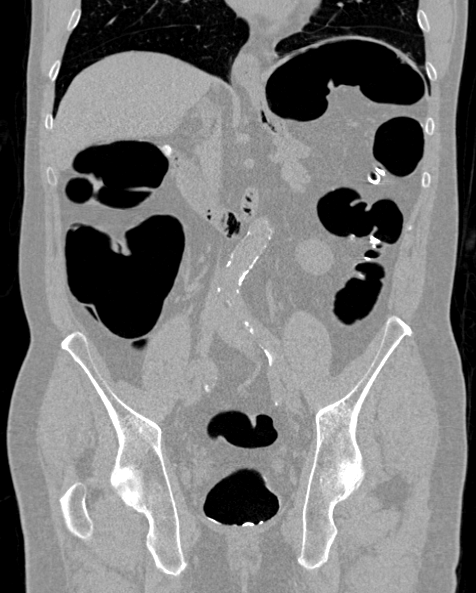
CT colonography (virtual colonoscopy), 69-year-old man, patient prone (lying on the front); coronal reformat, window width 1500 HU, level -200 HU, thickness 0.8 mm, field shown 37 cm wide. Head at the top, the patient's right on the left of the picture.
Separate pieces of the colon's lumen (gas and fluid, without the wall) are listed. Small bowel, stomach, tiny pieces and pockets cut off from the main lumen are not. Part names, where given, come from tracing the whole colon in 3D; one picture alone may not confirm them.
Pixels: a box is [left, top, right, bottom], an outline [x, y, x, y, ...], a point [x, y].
The open lumen of the colon shows in 9 places.
1. Colonic loop, on the patient's right: [66, 178, 92, 202]; 1.9 cm wide; filled with gas.
2. Colonic loop, on the patient's right: [66, 215, 183, 337]; 5.6 cm wide; filled with gas.
3. Colonic loop, on the patient's right: [73, 141, 167, 207]; 3.7 cm wide; gas-filled; some tagged residue lies along the wall.
4. Rectum, near the midline: [204, 470, 278, 524]; 3.8 cm wide; gas, with bright residue at its wall.
5. Colonic loop, near the midline: [208, 412, 276, 447]; 2.3 cm wide; gas-filled, no fluid.
6. Colonic loop, on the patient's left: outline [347, 40, 372, 42, 394, 52, 400, 63, 406, 63, 421, 78, 422, 95, 411, 103, 376, 101, 365, 95, 359, 84, 335, 85, 330, 78, 324, 97, 326, 108, 318, 117, 298, 120, 272, 111, 266, 86, 278, 68, 309, 49]; 4.5 cm wide; filled with gas.
7. Colonic loop, on the patient's left: outline [339, 188, 354, 190, 359, 197, 348, 204, 353, 207, 365, 203, 365, 212, 378, 201, 393, 202, 402, 217, 397, 239, 389, 243, 375, 237, 378, 229, 375, 224, 363, 236, 353, 233, 340, 236, 326, 228, 318, 215, 317, 206, 321, 198]; 2.5 cm wide; gas-filled; some tagged residue lies along the wall.
8. Colonic loop, on the patient's left: outline [361, 263, 375, 263, 382, 268, 383, 276, 378, 280, 381, 285, 371, 308, 360, 319, 355, 319, 348, 324, 335, 313, 336, 295, 351, 279, 362, 281, 366, 279, 366, 273, 356, 269, 356, 266]; 2.6 cm wide; gas only.
9. Colonic loop, on the patient's left: [373, 117, 423, 175]; 3.8 cm wide; gas only.